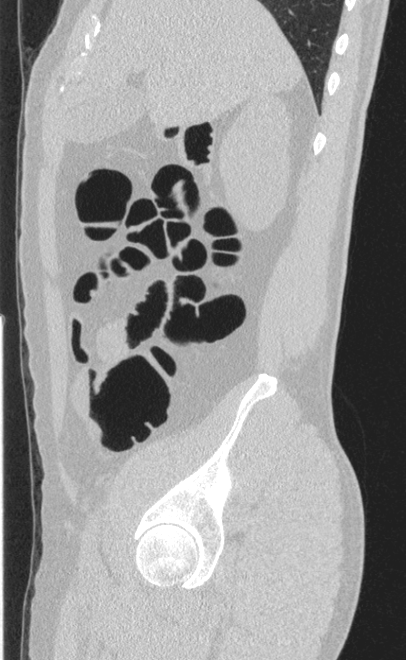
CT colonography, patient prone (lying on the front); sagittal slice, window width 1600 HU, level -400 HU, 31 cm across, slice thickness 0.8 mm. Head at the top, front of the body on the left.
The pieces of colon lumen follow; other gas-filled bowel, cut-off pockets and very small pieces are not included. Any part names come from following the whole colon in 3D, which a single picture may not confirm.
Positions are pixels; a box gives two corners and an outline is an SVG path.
The plane lies 8 cm right of the midline. 7 separate pieces of colon lumen.
Transverse colon at x1=76 y1=170 x2=130 y2=221: 3.5 cm wide, filled with gas. Transverse colon at x1=85 y1=228 x2=114 y2=239: 0.9 cm wide, gas only. Cecum at x1=91 y1=355 x2=169 y2=450: 4.6 cm wide, filled with gas. Cecum at outline M153 347H157L162 350L172 360L174 364L173 374L170 375L167 373V371L154 356L151 350Z: 0.9 cm wide, gas-filled, no fluid. Ascending colon at x1=204 y1=208 x2=235 y2=236: 1.9 cm wide, filled with gas. Ascending colon at x1=213 y1=239 x2=239 y2=250: 0.8 cm wide, filled with gas. Ascending colon at x1=214 y1=253 x2=235 y2=265: 0.9 cm wide, gas-filled, no fluid.